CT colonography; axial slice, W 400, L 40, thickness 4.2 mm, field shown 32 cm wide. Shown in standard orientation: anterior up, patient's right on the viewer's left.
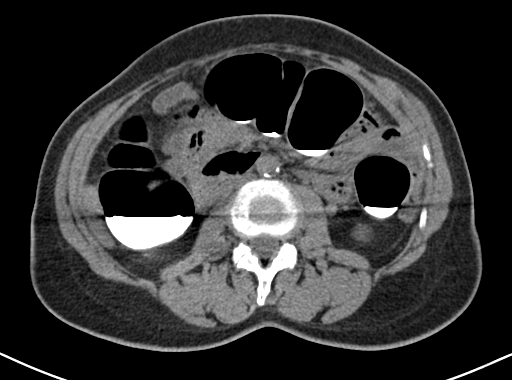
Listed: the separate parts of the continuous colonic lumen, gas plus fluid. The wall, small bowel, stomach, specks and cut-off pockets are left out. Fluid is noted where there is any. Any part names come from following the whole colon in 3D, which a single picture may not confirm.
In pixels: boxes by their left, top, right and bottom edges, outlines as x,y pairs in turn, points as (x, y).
The fluid lies against the posterior wall of the bowel, so the patient is supine (lying on the back).
Height: about 6 cm above the iliac crests. 5 separate pieces of colon lumen.
| Part | Side | Place | Width | Content |
| --- | --- | --- | --- | --- |
| ascending colon | on the patient's right | (l=100, t=172, r=192, b=248) | 3.0 cm | about 45% fluid, tagged (940 HU), up to 23 mm deep, fluid at (l=106, t=212, r=192, b=248) |
| ascending colon near the hepatic flexure | on the patient's right | (l=112, t=145, r=150, b=165) | 1.2 cm | gas |
| transverse colon | near the midline | (l=208, t=55, r=302, b=131) | 3.7 cm | gas |
| transverse colon | on the patient's left | (l=289, t=70, r=361, b=155) | 3.5 cm | about 5% fluid, tagged (850 HU), up to 6 mm deep, fluid at (l=296, t=147, r=328, b=155) |
| descending colon | on the patient's left | (l=356, t=158, r=408, b=217) | 3.1 cm | fluid fills about 15%, contrast-tagged, about 960 HU, up to 9 mm deep, fluid at (l=365, t=204, r=396, b=217) |